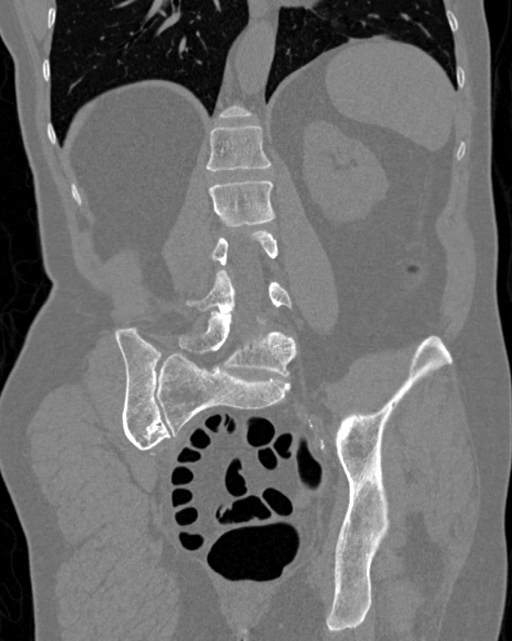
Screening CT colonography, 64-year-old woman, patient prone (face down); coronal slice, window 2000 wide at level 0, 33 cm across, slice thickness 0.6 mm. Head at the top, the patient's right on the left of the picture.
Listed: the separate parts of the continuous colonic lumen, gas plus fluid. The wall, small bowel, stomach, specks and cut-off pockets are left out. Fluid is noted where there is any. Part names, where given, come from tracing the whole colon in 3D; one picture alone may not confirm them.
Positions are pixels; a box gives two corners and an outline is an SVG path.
3 separate pieces of colon lumen.
| Part | Side | Place | Width |
| --- | --- | --- | --- |
| rectum | across the midline | x1=208 y1=524 x2=297 y2=580 | 3.4 cm |
| sigmoid colon | near the midline | x1=248 y1=419 x2=273 y2=445 | 1.5 cm |
| sigmoid colon | on the patient's left | outline M302 442H304V445L309 455L316 462L320 469L319 479L317 483L314 485H311L308 483L307 480H304L301 476V472L299 469L298 452L300 451Z | 1.2 cm |